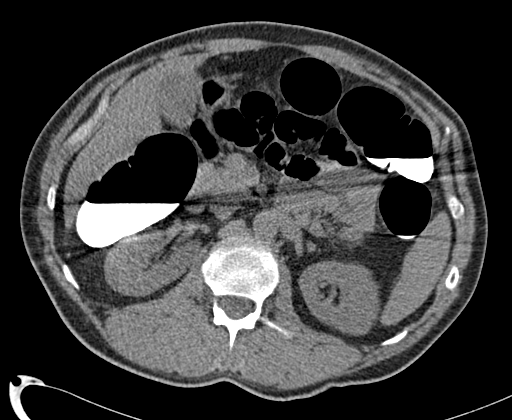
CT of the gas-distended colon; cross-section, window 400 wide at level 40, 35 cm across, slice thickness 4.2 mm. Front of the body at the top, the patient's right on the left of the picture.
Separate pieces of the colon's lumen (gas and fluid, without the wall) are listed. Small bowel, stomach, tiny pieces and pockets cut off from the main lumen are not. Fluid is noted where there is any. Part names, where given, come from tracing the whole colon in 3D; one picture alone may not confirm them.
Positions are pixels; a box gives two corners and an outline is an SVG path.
The fluid lies against the back wall of the bowel, so the patient is supine (face up).
The slice lies about 8 cm above the iliac crests. Colon lumen: 4 pieces.
Transverse colon running into the right colic (hepatic) flexure, on the patient's right, at outline M166 134L183 137L195 156L193 178L178 204L143 229L104 246L89 245L86 201L92 187L120 163L125 162L132 170L130 158L136 157L141 145Z: 4.4 cm wide, about 35% fluid, tagged (890 HU), up to 32 mm deep, fluid at x1=86 y1=200 x2=178 y2=246. Transverse colon, on the patient's left, at x1=282 y1=59 x2=339 y2=113: 3.6 cm wide. Transverse colon, on the patient's left, at outline M366 88L381 91L401 104L403 110L396 120L400 122L407 117L405 129L416 121L425 128L431 158L427 179L415 180L372 162L366 154V145L359 144L349 134L340 119L339 106L351 92Z: 3.7 cm wide, fluid fills about 20%, tagged (1000 HU), up to 19 mm deep, fluid at x1=368 y1=155 x2=431 y2=181. Descending colon, on the patient's left, at x1=381 y1=180 x2=429 y2=233: 3.3 cm wide, gas, with bright residue at its wall.
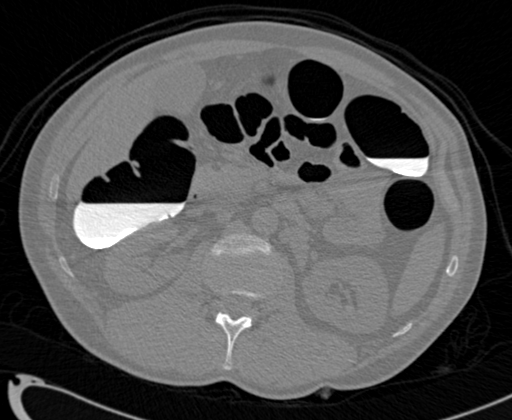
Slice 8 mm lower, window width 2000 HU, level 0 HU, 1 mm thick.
Colon lumen: 4 pieces.
Transverse colon running into the right colic (hepatic) flexure, on the patient's right, at outline M164 116L173 117L184 126L186 139L169 141L194 158L182 208L174 216L151 223L109 247L85 245L80 240L84 189L94 178L108 183L111 180L107 173L123 162L140 178V163L130 158V151L148 125Z: 4.1 cm wide, fluid fills about 35%, tagged (880 HU), up to 34 mm deep, fluid at x1=80 y1=200 x2=183 y2=248. Transverse colon, on the patient's left, at x1=288 y1=60 x2=342 y2=117: 3.6 cm wide. Transverse colon, on the patient's left, at x1=345 y1=96 x2=428 y2=176: 3.9 cm wide, fluid fills about 20%, tagged bright, near 990 HU, up to 15 mm deep, fluid at x1=367 y1=155 x2=427 y2=176. Descending colon, on the patient's left, at x1=384 y1=180 x2=433 y2=229: 3.2 cm wide.
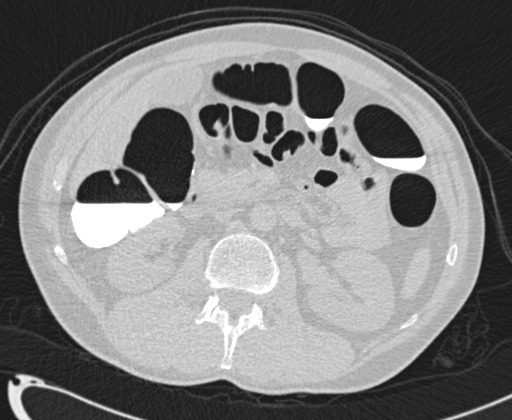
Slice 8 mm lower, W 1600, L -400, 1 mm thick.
Colon lumen: 6 pieces.
Right colic (hepatic) flexure, on the patient's right, at x1=76 y1=169 x2=153 y2=247: 4.1 cm wide, fluid fills about 60%, tagged bright, near 900 HU, up to 33 mm deep, fluid at x1=76 y1=200 x2=153 y2=247. Transverse colon running into the right colic (hepatic) flexure, on the patient's right, at outline M163 108L185 119L192 137L193 160L181 205L174 210L166 207L161 215L163 200L142 172L124 164V156L141 119L151 110Z: 4.2 cm wide, a little fluid, tagged bright, near 650 HU, up to 9 mm deep, fluid at x1=161 y1=201 x2=181 y2=213. Transverse colon, near the midline, at x1=213 y1=63 x2=291 y2=104: 2.6 cm wide. Transverse colon, on the patient's left, at x1=297 y1=63 x2=343 y2=130: 3.1 cm wide, fluid fills about 10%, tagged bright, near 1050 HU, up to 11 mm deep, fluid at x1=305 y1=115 x2=331 y2=130. Transverse colon, on the patient's left, at x1=355 y1=105 x2=424 y2=170: 3.2 cm wide, fluid fills about 15%, contrast-tagged, about 960 HU, up to 12 mm deep, fluid at x1=373 y1=154 x2=424 y2=170. Descending colon, on the patient's left, at x1=390 y1=174 x2=435 y2=226: 3.1 cm wide.